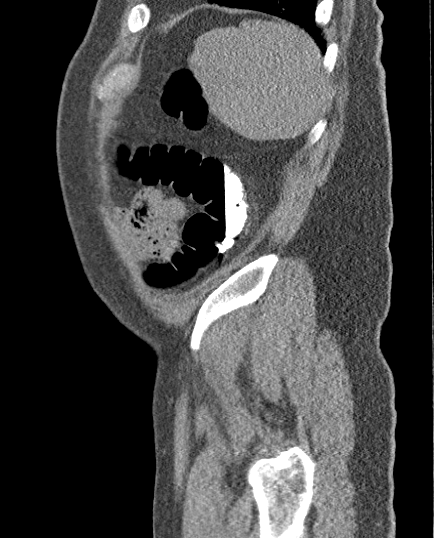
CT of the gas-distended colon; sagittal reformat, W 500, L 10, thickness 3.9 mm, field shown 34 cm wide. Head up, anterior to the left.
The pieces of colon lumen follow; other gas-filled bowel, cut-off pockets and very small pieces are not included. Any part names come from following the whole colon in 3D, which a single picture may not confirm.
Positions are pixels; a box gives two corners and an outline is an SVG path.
Patient supine: fluid settles along the back wall.
The plane lies 13 cm left of the midline. The open lumen of the colon shows in 3 places.
| Part | Place | Width | Content |
| --- | --- | --- | --- |
| descending colon near the sigmoid colon | outline M159 147L165 149L166 155L174 148L181 149L182 156L188 152L196 154L198 168L207 159L225 165L238 179L245 205V218L231 238V245L214 251L184 276L175 257L186 256L185 248L198 251L185 240L186 224L201 213L214 222L221 219L207 211L213 198L202 203L192 191L179 194L173 178L163 182L159 176L148 182L141 174L131 172L129 166L138 152H147L150 159L152 150Z | 2.8 cm | 20% of it is fluid, tagged (1390 HU), up to 24 mm deep, fluid at x1=215 y1=165 x2=245 y2=251 |
| junction of the sigmoid and descending colon | x1=149 y1=265 x2=179 y2=283 | 1.2 cm | no fluid |
| descending colon near the splenic flexure | outline M182 72H187L196 83L200 92L198 96L205 105V116L203 121L197 126L188 123L182 109L178 111L177 115H174L169 113L163 104L165 93L172 79Z | 2.5 cm | no fluid |